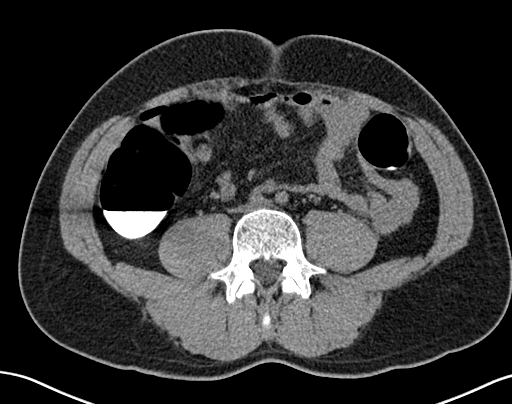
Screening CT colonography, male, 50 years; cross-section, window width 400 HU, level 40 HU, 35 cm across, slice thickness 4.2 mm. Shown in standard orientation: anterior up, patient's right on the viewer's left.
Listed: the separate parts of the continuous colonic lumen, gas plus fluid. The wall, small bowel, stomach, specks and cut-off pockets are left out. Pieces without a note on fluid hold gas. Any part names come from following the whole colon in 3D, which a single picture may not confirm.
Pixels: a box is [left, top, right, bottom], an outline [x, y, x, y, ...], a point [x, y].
Position: supine (lying on the back), as the fluid layers on the back side.
Height: about 1 cm above the iliac crests. The open lumen of the colon shows in 3 places.
Ascending colon, on the patient's right, at outline [139, 127, 156, 133, 181, 152, 189, 175, 181, 193, 169, 184, 171, 203, 154, 227, 131, 237, 118, 232, 108, 220, 101, 190, 104, 183, 112, 194, 120, 183, 121, 179, 108, 171, 116, 151, 135, 158, 143, 150, 143, 144, 124, 143, 130, 132]: 3.7 cm wide, 20% of it is fluid, contrast-tagged, about 1150 HU, up to 21 mm deep, fluid at [105, 208, 164, 237]. Transverse colon, on the patient's right, at [166, 104, 213, 131]: 1.6 cm wide. Descending colon, on the patient's left, at [359, 115, 405, 165]: 3.0 cm wide.